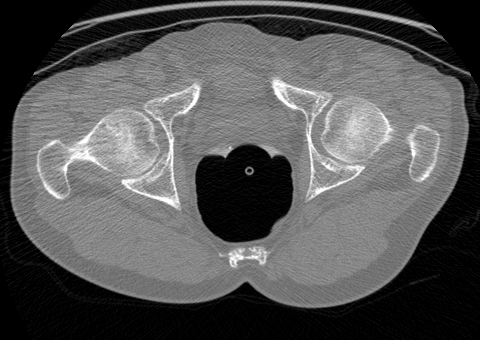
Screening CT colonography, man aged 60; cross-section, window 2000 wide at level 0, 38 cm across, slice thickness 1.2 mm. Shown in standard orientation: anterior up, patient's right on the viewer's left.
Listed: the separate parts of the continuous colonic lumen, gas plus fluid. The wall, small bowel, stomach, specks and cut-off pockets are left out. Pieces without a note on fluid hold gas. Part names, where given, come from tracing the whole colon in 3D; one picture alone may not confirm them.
In pixels: boxes by their left, top, right and bottom edges, outlines as x,y pairs in turn, points as (x, y).
The fluid lies against the front wall of the bowel, so the patient is prone.
The slice lies about 15 cm below the top of the iliac crests. The open lumen of the colon shows in one place.
1. Rectum, across the midline: (l=196, t=145, r=292, b=241); 6.5 cm wide; a little fluid, tagged (240 HU), up to 6 mm deep, fluid at (l=205, t=149, r=228, b=156).